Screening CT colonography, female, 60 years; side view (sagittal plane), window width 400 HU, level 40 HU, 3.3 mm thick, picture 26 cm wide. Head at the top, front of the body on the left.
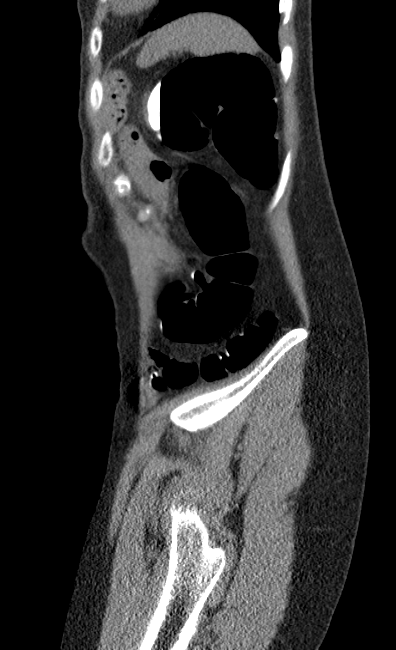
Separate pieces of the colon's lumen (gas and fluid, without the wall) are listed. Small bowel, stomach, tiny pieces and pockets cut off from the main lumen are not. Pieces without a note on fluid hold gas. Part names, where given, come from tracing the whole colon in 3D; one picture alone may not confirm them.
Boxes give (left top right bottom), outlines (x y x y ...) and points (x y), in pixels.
Position: prone, as the fluid layers on the anterior side.
The plane lies 10 cm left of the midline. The open lumen of the colon shows in 8 places.
| Part | Place | Width | Content |
| --- | --- | --- | --- |
| loop of colon | (148 55 274 176) | 3.8 cm | fluid fills about 5%, tagged (860 HU), up to 11 mm deep, fluid at (148 84 163 137) |
| loop of colon | (163 281 250 341) | 2.9 cm | gas |
| loop of colon | (164 363 194 384) | 1.4 cm | gas |
| loop of colon | (181 169 245 254) | 3.6 cm | gas |
| loop of colon | (203 358 223 377) | 1.2 cm | gas |
| loop of colon | (209 255 254 283) | 1.7 cm | gas |
| loop of colon | outline (253 328 266 330 268 332 268 338 264 340 259 349 246 362 242 365 234 364 233 368 230 369 223 359 226 359 231 364 234 363 229 351 229 345 238 339 245 338) | 1.5 cm | gas |
| loop of colon | (254 172 272 183) | 0.6 cm | gas |